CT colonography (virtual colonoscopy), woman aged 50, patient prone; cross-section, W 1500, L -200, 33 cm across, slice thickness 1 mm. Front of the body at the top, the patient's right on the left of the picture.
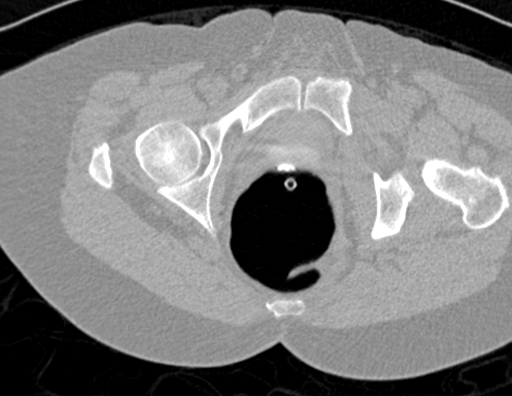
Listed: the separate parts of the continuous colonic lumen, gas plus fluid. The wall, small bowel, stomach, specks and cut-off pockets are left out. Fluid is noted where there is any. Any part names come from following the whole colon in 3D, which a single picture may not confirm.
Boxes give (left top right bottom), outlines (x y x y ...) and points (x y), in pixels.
Level: about 14 cm below the top of the iliac crests. The open lumen of the colon shows in one place.
| Part | Place | Width |
| --- | --- | --- |
| rectum | (231 173 333 290) | 6.0 cm |
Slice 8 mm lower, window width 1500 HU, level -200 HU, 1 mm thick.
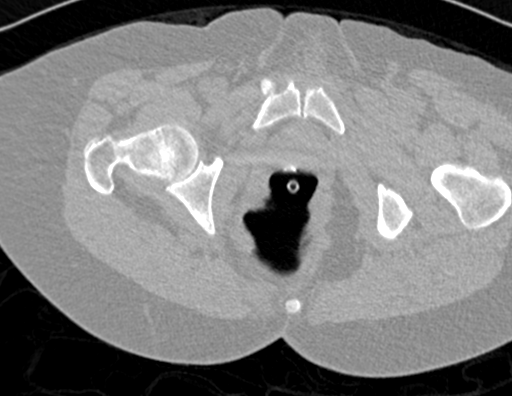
The open lumen of the colon shows in one place.
| Part | Place | Width |
| --- | --- | --- |
| rectum | outline (274 174 302 174 316 179 305 206 307 218 296 240 295 265 289 269 278 269 261 257 256 238 244 219 248 213 274 208 268 205 272 198 270 179) | 2.9 cm |
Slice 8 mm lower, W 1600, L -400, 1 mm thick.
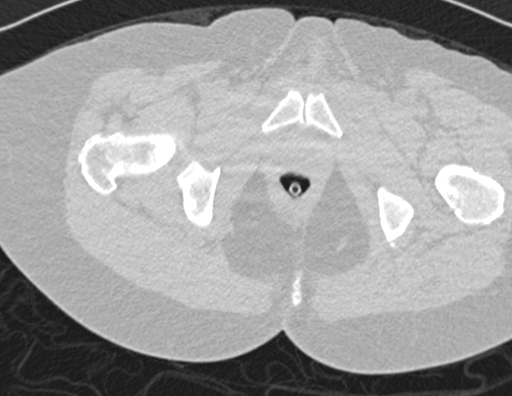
Colon lumen: one piece.
| Part | Place | Width |
| --- | --- | --- |
| rectum | (281 176 308 191) | 0.6 cm |